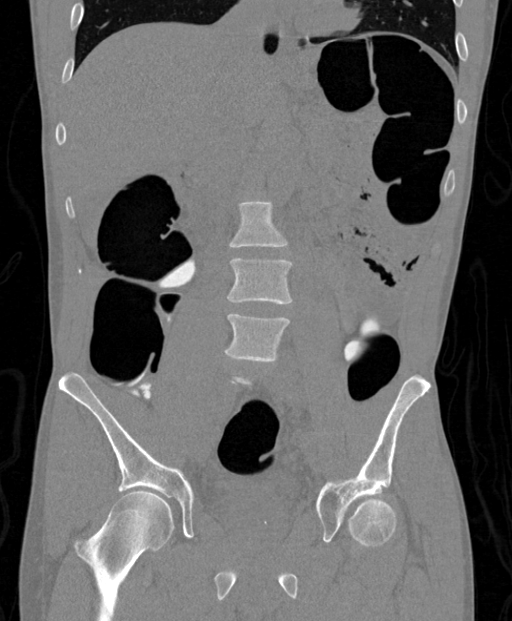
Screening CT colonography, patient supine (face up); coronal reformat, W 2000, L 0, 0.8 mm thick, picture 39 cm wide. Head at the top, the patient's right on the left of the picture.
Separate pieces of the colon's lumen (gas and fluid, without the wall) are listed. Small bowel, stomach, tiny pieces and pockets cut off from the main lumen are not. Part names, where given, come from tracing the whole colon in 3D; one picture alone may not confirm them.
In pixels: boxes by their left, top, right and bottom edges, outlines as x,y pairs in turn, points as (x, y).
The open lumen of the colon shows in 10 places.
| Part | Side | Place | Width | Content |
| --- | --- | --- | --- | --- |
| cecum | on the patient's right | (l=90, t=278, r=163, b=379) | 5.0 cm | gas, with bright residue at its wall |
| ascending colon near the hepatic flexure | on the patient's right | (l=98, t=175, r=191, b=280) | 4.7 cm | gas-filled, no fluid |
| ascending colon | on the patient's right | outline (191,260,194,262,195,269,187,282,178,286,170,287,162,287,159,285,163,278,186,262) | 1.3 cm | fluid-filled, almost no gas, tagged (840 HU) |
| cecum-ascending junction | on the patient's right | (l=160, t=294, r=178, b=311) | 1.1 cm | gas-filled, no fluid |
| sigmoid colon near the rectum | near the midline | (l=218, t=400, r=278, b=473) | 3.6 cm | filled with gas |
| transverse colon near the splenic flexure | on the patient's left | (l=317, t=40, r=373, b=110) | 3.9 cm | no fluid |
| sigmoid-descending junction | on the patient's left | (l=345, t=340, r=358, b=358) | 0.9 cm | filled with fluid, tagged bright, near 790 HU |
| sigmoid-descending junction | on the patient's left | (l=348, t=335, r=399, b=399) | 2.8 cm | gas only |
| sigmoid colon near the descending colon | on the patient's left | (l=362, t=318, r=378, b=333) | 0.9 cm | fluid-filled, almost no gas, tagged (660 HU) |
| descending colon running into the splenic flexure | on the patient's left | (l=372, t=36, r=453, b=223) | 4.5 cm | gas-filled, no fluid |